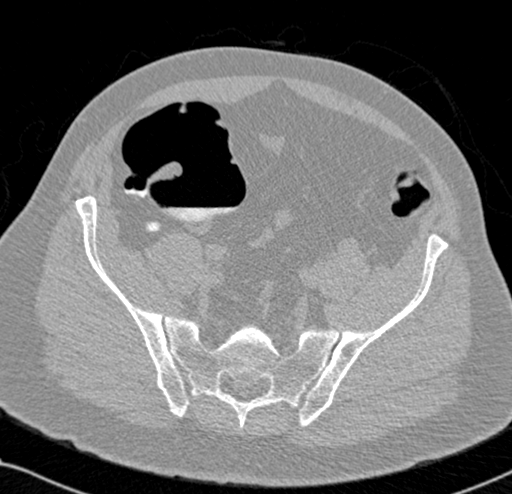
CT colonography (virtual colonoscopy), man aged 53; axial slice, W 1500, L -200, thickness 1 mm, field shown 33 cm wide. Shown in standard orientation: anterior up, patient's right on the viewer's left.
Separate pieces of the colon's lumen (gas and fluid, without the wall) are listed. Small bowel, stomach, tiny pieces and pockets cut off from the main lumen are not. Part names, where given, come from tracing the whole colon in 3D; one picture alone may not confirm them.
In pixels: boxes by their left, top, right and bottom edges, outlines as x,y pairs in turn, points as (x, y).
Patient supine (lying on the back): fluid settles along the back wall.
The slice lies about 6 cm below the top of the iliac crests. The open lumen of the colon shows in 2 places.
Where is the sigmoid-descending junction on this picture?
On the patient's left, outline (416,183,418,183,427,191,428,196,424,198,417,206,413,207,405,215,395,214,392,207,393,204,399,202,401,199,399,189,409,188), 1.3 cm wide, gas-filled, no fluid.
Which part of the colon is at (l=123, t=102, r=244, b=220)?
Cecum near the ascending colon, 3.8 cm wide, about 5% fluid, tagged bright, near 310 HU, up to 10 mm deep, fluid at (l=161, t=205, r=237, b=220).